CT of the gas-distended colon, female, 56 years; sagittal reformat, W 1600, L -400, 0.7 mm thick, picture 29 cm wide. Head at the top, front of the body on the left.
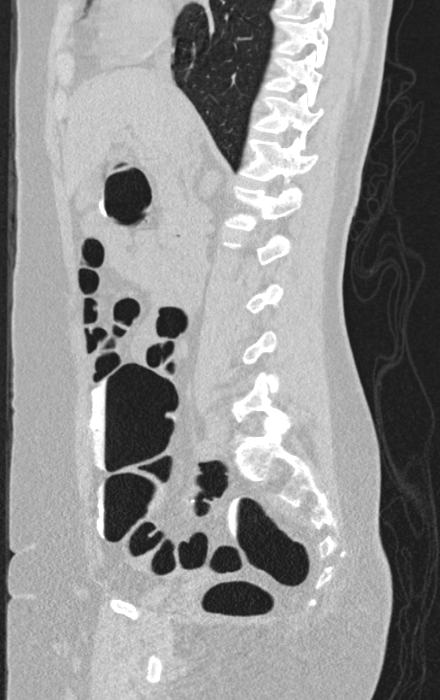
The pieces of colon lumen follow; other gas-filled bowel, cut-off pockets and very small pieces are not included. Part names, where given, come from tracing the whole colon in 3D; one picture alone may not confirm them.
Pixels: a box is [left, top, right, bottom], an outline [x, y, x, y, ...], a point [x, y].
Patient prone (lying on the front): fluid settles along the front wall.
The plane lies 2 cm right of the midline. Colon lumen: 5 pieces.
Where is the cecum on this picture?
[98, 473, 153, 541], 3.3 cm wide, 15% of it is fluid, contrast-tagged, about 440 HU, up to 7 mm deep, fluid at [98, 480, 107, 536].
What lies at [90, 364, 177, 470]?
Upper cecum or lowest ascending colon, 4.9 cm wide, 15% of it is fluid, tagged (430 HU), up to 12 mm deep, fluid at [90, 381, 107, 470].
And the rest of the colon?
Transverse colon near the right colic (hepatic) flexure, [99, 169, 151, 224], 3.0 cm wide, about 10% fluid, contrast-tagged, about 370 HU, up to 7 mm deep, fluid at [99, 186, 108, 216].
Rectum, [203, 582, 272, 615], 2.2 cm wide, gas only.
Sigmoid colon near the rectum, outline [235, 499, 254, 501, 277, 529, 304, 548, 308, 565, 302, 581, 286, 585, 250, 562, 238, 536, 233, 535, 229, 528, 228, 511], 2.8 cm wide, 10% of it is fluid, contrast-tagged, about 530 HU, up to 9 mm deep, fluid at [228, 499, 241, 535].